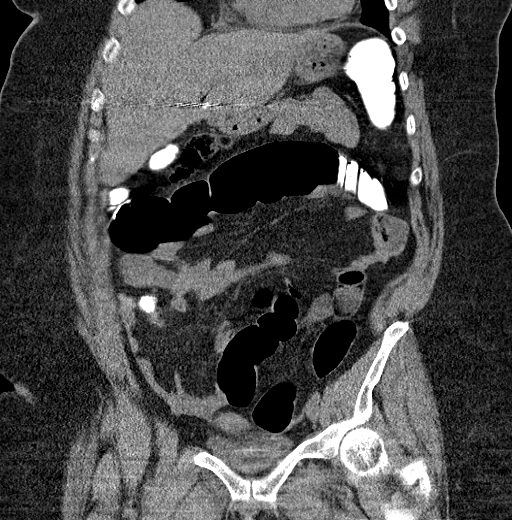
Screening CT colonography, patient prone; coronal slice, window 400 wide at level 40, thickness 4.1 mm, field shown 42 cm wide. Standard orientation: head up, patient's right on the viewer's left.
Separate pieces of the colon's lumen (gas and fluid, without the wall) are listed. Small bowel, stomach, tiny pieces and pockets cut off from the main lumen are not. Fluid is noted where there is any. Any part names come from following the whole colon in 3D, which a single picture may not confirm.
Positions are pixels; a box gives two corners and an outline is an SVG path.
Colon lumen: 8 pieces.
1. Colon, on the patient's right: x1=112 y1=190 x2=124 y2=203; 1.0 cm wide; fluid-filled, almost no gas, tagged bright, near 840 HU.
2. Colon, across the midline: outline M289 142L326 146L336 153L338 160L342 156L355 162L381 184L387 207L376 210L363 203L333 184L336 175L305 192L283 194L269 201L256 199L239 210L210 209L186 236L162 240L143 249L128 248L115 240V207L127 203L129 211L138 196L161 198L170 206L177 191L202 181L206 183L209 205L213 198L211 178L223 164L250 150Z; 4.4 cm wide; about 15% fluid, tagged (910 HU), fluid at x1=335 y1=158 x2=387 y2=209 and x1=114 y1=205 x2=127 y2=213.
3. Colon, on the patient's right: x1=142 y1=298 x2=152 y2=308; 0.8 cm wide; fluid-filled, almost no gas, tagged bright, near 1400 HU.
4. Colon, on the patient's right: outline M170 147L173 148L172 158L161 166H152L151 161L153 156L156 153L164 149H168Z; 1.1 cm wide; fluid-filled, almost no gas, tagged bright, near 1010 HU.
5. Colon, near the midline: outline M277 301L288 302L295 309L292 316L295 330L288 338L278 339L273 349L251 366L254 372L252 392L240 404H231L219 377L220 364L225 359L224 351L241 331L252 326L260 328L258 320L268 313L273 314Z; 2.9 cm wide.
6. Colon, near the midline: x1=254 y1=386 x2=292 y2=431; 2.8 cm wide.
7. Colon, on the patient's left: outline M338 324H349L352 326L354 333L336 365L326 373L319 374L315 367L316 344L329 328Z; 2.3 cm wide.
8. Colon, on the patient's left: x1=345 y1=39 x2=393 y2=127; 3.7 cm wide; fluid-filled, almost no gas, tagged (1090 HU).